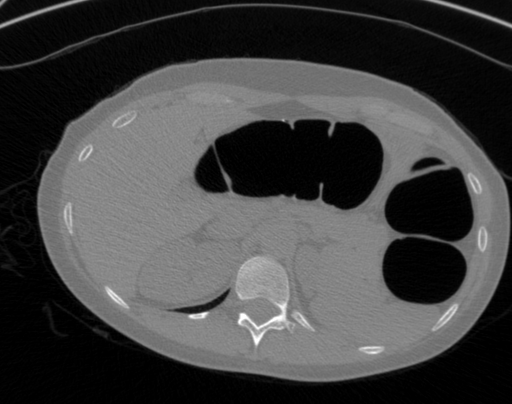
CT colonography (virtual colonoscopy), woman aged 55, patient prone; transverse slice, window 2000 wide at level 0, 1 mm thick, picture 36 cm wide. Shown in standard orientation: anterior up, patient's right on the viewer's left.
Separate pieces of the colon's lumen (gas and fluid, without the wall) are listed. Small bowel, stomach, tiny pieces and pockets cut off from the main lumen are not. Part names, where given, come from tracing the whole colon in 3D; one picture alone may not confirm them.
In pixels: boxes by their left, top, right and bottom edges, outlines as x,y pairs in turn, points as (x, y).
Height: about 15 cm above the top of the iliac crests. Colon lumen: 5 pieces.
Colon, on the patient's right, at outline (209,148,211,148,213,151,221,176,226,186,226,189,223,191,208,190,204,188,196,178,197,167): 1.7 cm wide, gas-filled, no fluid. Colon, on the patient's left, at (l=215, t=120, r=382, b=208): 5.2 cm wide, filled with gas. Colon, on the patient's left, at (l=383, t=238, r=465, b=302): 4.4 cm wide, gas only. Colon, on the patient's left, at (l=385, t=168, r=472, b=240): 4.5 cm wide, no fluid. Colon, on the patient's left, at (l=413, t=158, r=441, b=168): 0.5 cm wide, filled with gas.